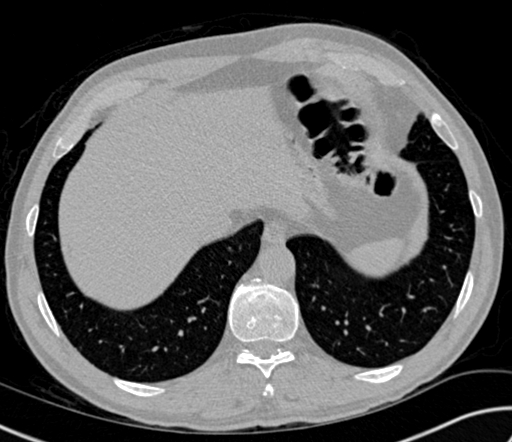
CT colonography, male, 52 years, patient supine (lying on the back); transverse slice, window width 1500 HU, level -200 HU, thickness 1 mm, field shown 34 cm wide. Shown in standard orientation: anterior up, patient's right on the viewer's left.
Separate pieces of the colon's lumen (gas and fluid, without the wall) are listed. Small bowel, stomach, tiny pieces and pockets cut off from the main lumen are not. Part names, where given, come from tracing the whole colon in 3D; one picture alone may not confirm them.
In pixels: boxes by their left, top, right and bottom edges, outlines as x,y pairs in turn, points as (x, y).
Height: about 20 cm above the iliac crests. 4 separate pieces of colon lumen.
1. Transverse colon, on the patient's left: (l=289, t=76, r=312, b=101); 1.2 cm wide; filled with gas.
2. Transverse colon, on the patient's left: outline (322,100,330,105,336,104,337,108,334,108,331,113,341,130,353,125,360,125,364,131,361,141,348,141,351,147,359,146,361,148,347,151,346,155,343,155,347,162,345,164,339,154,334,155,337,152,336,147,320,157,316,157,314,154,315,142,329,133,332,123,310,137,308,128,300,120,301,109); 1.9 cm wide; gas-filled, no fluid.
3. Transverse colon, on the patient's left: (l=340, t=108, r=355, b=120); 0.7 cm wide; filled with gas.
4. Left colic (splenic) flexure running into the transverse colon, on the patient's left: (l=375, t=172, r=393, b=194); 1.2 cm wide; no fluid.